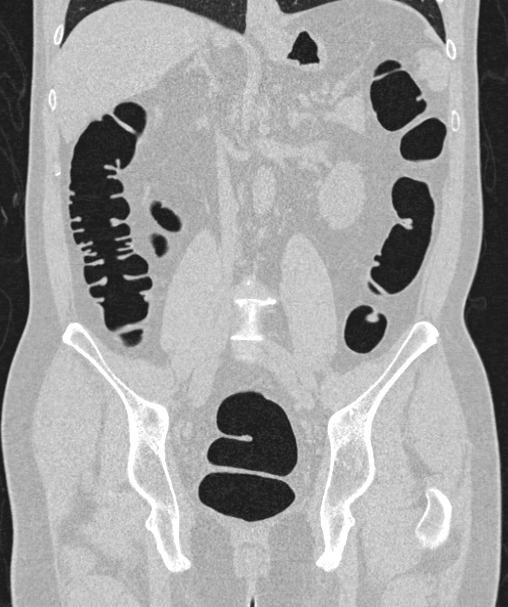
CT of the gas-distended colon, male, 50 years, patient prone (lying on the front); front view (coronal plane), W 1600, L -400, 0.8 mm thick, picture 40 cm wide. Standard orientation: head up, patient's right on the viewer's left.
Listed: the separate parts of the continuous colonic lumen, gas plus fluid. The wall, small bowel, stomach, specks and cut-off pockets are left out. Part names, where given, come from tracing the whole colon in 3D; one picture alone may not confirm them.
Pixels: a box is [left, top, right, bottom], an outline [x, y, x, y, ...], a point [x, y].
Colon lumen: 10 pieces.
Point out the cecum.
On the patient's right, [122, 330, 141, 344], 0.9 cm wide, filled with gas.
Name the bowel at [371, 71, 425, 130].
Descending colon running into the left colic (splenic) flexure, 3.4 cm wide, no fluid.
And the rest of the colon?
Ascending colon near the cecum, on the patient's right, outline [105, 115, 135, 135, 124, 167, 119, 158, 116, 166, 102, 166, 115, 172, 106, 178, 122, 186, 109, 198, 122, 198, 129, 211, 123, 219, 108, 219, 111, 227, 129, 228, 113, 240, 129, 239, 128, 246, 115, 250, 131, 251, 115, 258, 139, 256, 146, 272, 121, 275, 151, 281, 138, 292, 147, 303, 145, 316, 114, 329, 105, 322, 100, 303, 105, 298, 90, 292, 106, 285, 108, 277, 87, 283, 84, 273, 85, 266, 105, 260, 84, 260, 98, 253, 82, 250, 92, 240, 76, 243, 74, 233, 85, 229, 72, 228, 82, 217, 71, 217, 69, 207, 75, 146], 3.3 cm wide, gas-filled, no fluid.
Hepatic flexure, on the patient's right, [114, 102, 144, 132], 1.7 cm wide, gas only.
Rectum, across the midline, [199, 473, 294, 520], 3.5 cm wide, filled with gas.
Rectum near the sigmoid colon, across the midline, [208, 392, 296, 475], 3.6 cm wide, no fluid.
Sigmoid-descending junction, on the patient's left, [345, 306, 386, 352], 2.5 cm wide, gas-filled, no fluid.
Descending colon, on the patient's left, outline [403, 177, 426, 185, 433, 214, 429, 240, 418, 269, 407, 285, 390, 293, 376, 282, 371, 270, 380, 265, 375, 256, 382, 255, 392, 228, 397, 224, 407, 230, 413, 228, 413, 219, 400, 217, 393, 204, 394, 184], 3.2 cm wide, gas-filled, no fluid.
Left colic (splenic) flexure, on the patient's left, [375, 60, 399, 75], 0.9 cm wide, gas-filled, no fluid.
Descending colon, on the patient's left, [400, 119, 445, 159], 2.7 cm wide, filled with gas.